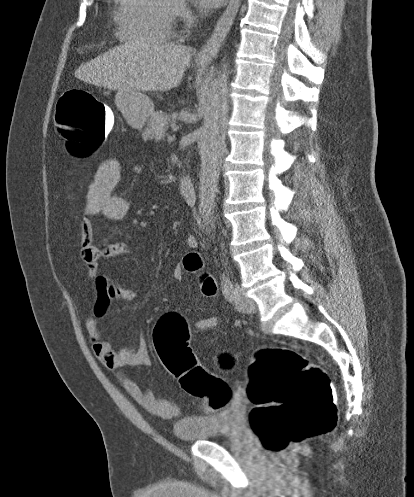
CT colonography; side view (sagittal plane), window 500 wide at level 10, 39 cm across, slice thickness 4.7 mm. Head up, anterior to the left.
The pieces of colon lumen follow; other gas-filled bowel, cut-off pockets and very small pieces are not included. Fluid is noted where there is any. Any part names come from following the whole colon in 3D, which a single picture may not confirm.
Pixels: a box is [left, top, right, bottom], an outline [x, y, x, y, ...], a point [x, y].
Position: supine (lying on the back), as the fluid layers on the posterior side.
The plane lies 1 cm left of the midline. The open lumen of the colon shows in 4 places.
Loop of colon at outline [69, 91, 82, 91, 88, 94, 96, 102, 107, 106, 113, 116, 112, 125, 106, 136, 87, 154, 72, 153, 68, 143, 80, 145, 84, 143, 80, 139, 65, 135, 69, 132, 85, 135, 88, 132, 79, 125, 61, 123, 56, 119, 58, 102]: 3.3 cm wide, about 10% fluid, tagged (840 HU), up to 9 mm deep, fluid at [104, 106, 113, 134]. Loop of colon at outline [171, 313, 178, 315, 186, 326, 188, 335, 182, 343, 186, 344, 185, 348, 190, 349, 194, 360, 193, 364, 182, 370, 177, 376, 164, 363, 153, 337, 154, 329, 160, 319]: 2.9 cm wide. Loop of colon at outline [197, 367, 209, 376, 220, 380, 229, 390, 229, 396, 222, 405, 218, 405, 214, 408, 210, 403, 211, 395, 209, 392, 202, 395, 193, 394, 182, 386, 180, 379]: 2.3 cm wide. Loop of colon at [248, 349, 335, 448]: 4.5 cm wide, gas-filled; some tagged residue lies along the wall.